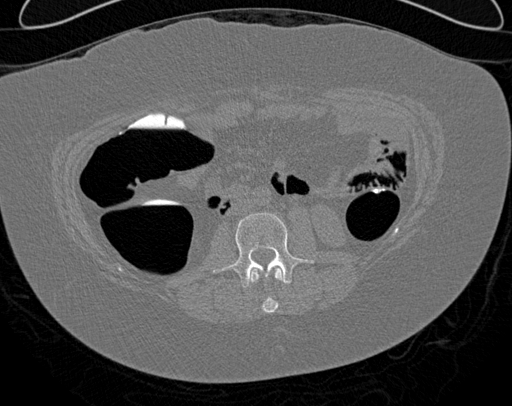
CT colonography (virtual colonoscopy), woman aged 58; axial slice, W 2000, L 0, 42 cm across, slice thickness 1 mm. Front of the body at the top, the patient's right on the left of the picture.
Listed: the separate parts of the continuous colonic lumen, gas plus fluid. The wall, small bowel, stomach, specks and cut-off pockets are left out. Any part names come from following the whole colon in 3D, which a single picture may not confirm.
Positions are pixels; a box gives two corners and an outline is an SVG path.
The fluid lies against the anterior wall of the bowel, so the patient is prone (lying on the front).
Level: about 6 cm above the iliac crests. The open lumen of the colon shows in 3 places.
Loop of colon, on the patient's right, at outline M154 113L181 120L188 133L212 146L211 158L186 169L170 168L166 175L157 178L140 181L136 176L135 185L129 182L125 187L133 191L130 197L99 205L82 190V172L97 147L123 135L131 124Z: 4.8 cm wide, fluid fills about 10%, contrast-tagged, about 980 HU, up to 16 mm deep, fluid at x1=128 y1=113 x2=185 y2=131. Loop of colon, on the patient's right, at x1=101 y1=199 x2=192 y2=274: 5.8 cm wide, fluid fills about 5%, tagged (820 HU), up to 7 mm deep, fluid at x1=136 y1=199 x2=180 y2=207. Loop of colon, on the patient's left, at x1=346 y1=188 x2=399 y2=240: 3.6 cm wide, a little fluid, contrast-tagged, about 790 HU, up to 6 mm deep, fluid at x1=372 y1=188 x2=385 y2=194.